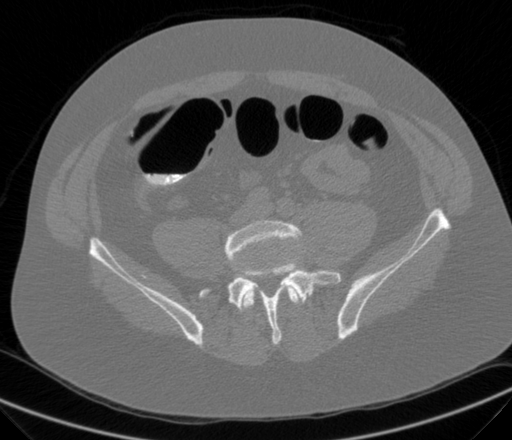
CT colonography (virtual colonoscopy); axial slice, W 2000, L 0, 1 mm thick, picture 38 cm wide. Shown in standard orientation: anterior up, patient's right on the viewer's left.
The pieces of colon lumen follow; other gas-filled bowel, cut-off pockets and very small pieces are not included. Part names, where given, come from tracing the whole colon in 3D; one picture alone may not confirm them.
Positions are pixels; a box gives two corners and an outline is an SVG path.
Patient supine: fluid settles along the back wall.
The slice lies about 2 cm below the top of the iliac crests. Colon lumen: 6 pieces.
1. Cecum-ascending junction, on the patient's right: outline M162 111L164 112L154 124L135 139L136 129L139 126L141 119L147 115L158 114Z; 0.9 cm wide; gas only.
2. Cecum, on the patient's right: outline M194 99L214 103L221 111V124L214 129L213 137L187 175L168 184L149 182L140 163L143 151L171 117Z; 3.7 cm wide; fluid fills about 10%, tagged bright, near 470 HU, up to 10 mm deep, fluid at x1=144 y1=171 x2=188 y2=184.
3. Sigmoid colon, near the midline: x1=236 y1=98 x2=277 y2=155; 3.0 cm wide; no fluid.
4. Sigmoid colon, near the midline: x1=286 y1=107 x2=297 y2=130; 0.8 cm wide; gas-filled, no fluid.
5. Sigmoid colon, on the patient's left: x1=299 y1=96 x2=341 y2=138; 3.0 cm wide; gas-filled, no fluid.
6. Sigmoid-descending junction, on the patient's left: outline M361 115L374 118L382 126L386 136L383 145L379 144L374 135L363 139L360 142V145L354 142L350 135V132L358 117Z; 1.6 cm wide; no fluid.